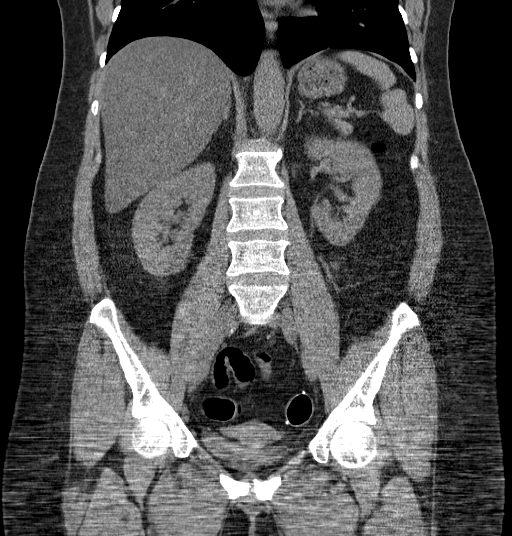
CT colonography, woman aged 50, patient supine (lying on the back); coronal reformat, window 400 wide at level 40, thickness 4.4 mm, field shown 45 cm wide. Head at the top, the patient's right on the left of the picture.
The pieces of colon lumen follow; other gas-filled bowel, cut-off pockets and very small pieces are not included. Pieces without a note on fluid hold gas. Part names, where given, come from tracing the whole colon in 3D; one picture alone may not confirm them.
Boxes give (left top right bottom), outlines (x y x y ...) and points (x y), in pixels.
Colon lumen: 2 pieces.
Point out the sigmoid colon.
On the patient's right, (206 399 233 419), 1.6 cm wide; on the patient's left, (288 395 310 423), 1.7 cm wide.